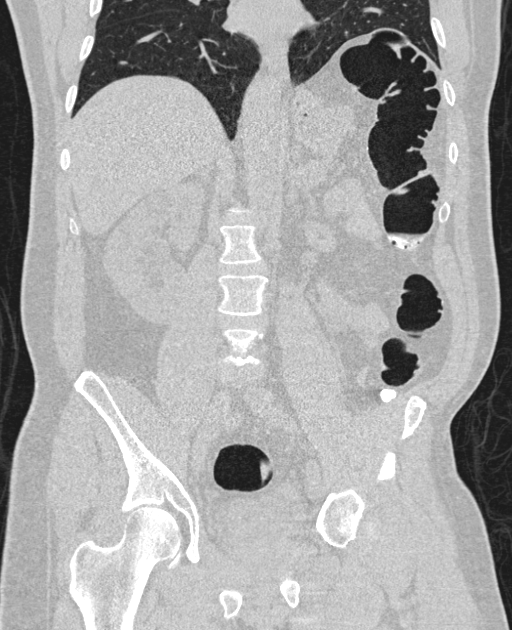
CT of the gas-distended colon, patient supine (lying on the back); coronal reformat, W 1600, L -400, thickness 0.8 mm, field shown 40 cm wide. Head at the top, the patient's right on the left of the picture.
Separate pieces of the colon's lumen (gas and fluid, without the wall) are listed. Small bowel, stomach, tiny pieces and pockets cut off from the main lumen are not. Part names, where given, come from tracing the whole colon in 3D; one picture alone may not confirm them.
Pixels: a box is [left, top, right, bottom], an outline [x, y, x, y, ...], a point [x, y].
The open lumen of the colon shows in 5 places.
1. Upper rectum or lowest sigmoid colon, near the midline: [214, 446, 266, 490]; 3.4 cm wide; gas-filled, no fluid.
2. Descending colon running into the splenic flexure, on the patient's left: outline [382, 31, 403, 38, 384, 43, 397, 58, 410, 47, 411, 64, 418, 56, 425, 60, 422, 72, 432, 72, 435, 82, 422, 90, 436, 89, 439, 95, 436, 107, 425, 104, 435, 116, 423, 130, 426, 135, 416, 135, 421, 147, 405, 150, 418, 152, 425, 168, 390, 189, 371, 159, 369, 137, 380, 120, 379, 104, 402, 89, 389, 92, 396, 79, 377, 98, 367, 96, 340, 64, 344, 52]; 3.6 cm wide; a trace of fluid.
3. Junction of the sigmoid and descending colon, on the patient's left: [382, 339, 417, 384]; 2.0 cm wide; gas only.
4. Descending colon, on the patient's left: [384, 175, 438, 233]; 3.1 cm wide; no fluid.
5. Descending colon, on the patient's left: [397, 275, 441, 330]; 2.8 cm wide; gas-filled, no fluid.